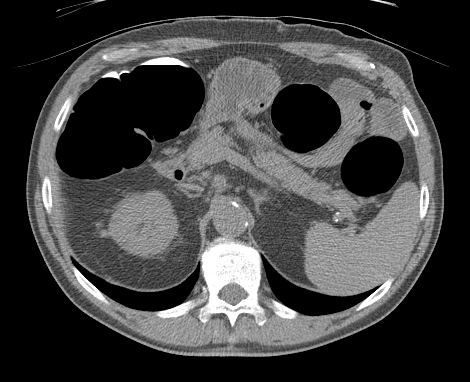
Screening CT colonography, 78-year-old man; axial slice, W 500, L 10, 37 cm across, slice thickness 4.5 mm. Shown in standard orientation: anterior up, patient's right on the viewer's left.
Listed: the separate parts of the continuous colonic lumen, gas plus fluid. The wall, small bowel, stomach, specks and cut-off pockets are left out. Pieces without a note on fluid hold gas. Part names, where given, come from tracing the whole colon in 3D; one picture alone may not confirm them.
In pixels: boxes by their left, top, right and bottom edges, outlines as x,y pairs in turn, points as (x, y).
Patient prone (lying on the front): fluid settles along the front wall.
Level: about 15 cm above the top of the iliac crests. 3 separate pieces of colon lumen.
1. Colonic loop, on the patient's right: outline (159,58,184,63,186,71,195,73,200,81,201,102,189,124,163,140,133,125,132,131,150,147,135,165,122,163,118,170,96,177,62,167,57,158,58,145,71,115,79,112,74,107,81,96,102,79,115,79,121,85,123,74,132,76,142,63); 5.7 cm wide; under 5% fluid, contrast-tagged, about 690 HU, fluid at (l=141, t=58, r=188, b=70).
2. Colonic loop, on the patient's left: (l=272, t=85, r=339, b=150); 4.3 cm wide.
3. Colonic loop, on the patient's left: (l=342, t=138, r=401, b=194); 3.6 cm wide.